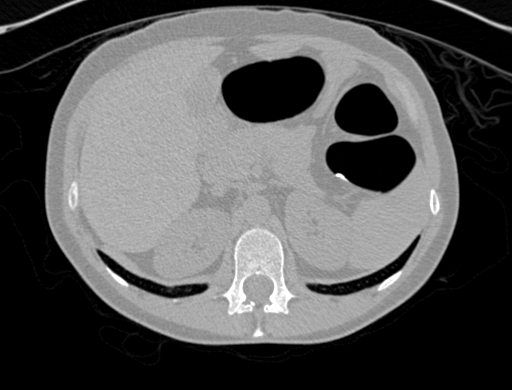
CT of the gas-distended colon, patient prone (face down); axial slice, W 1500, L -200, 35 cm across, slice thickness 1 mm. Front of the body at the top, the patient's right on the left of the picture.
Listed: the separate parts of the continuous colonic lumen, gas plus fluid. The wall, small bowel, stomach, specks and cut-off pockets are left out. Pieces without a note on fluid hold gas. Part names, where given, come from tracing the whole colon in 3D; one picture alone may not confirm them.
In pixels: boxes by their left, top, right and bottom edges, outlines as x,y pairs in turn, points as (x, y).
The slice lies about 12 cm above the top of the iliac crests. The open lumen of the colon shows in 3 places.
Transverse colon, near the midline, at (l=222, t=57, r=323, b=121): 4.1 cm wide. Descending colon near the left colic (splenic) flexure, on the patient's left, at (l=326, t=136, r=414, b=191): 3.5 cm wide, gas, with bright residue at its wall. Transverse colon near the left colic (splenic) flexure, on the patient's left, at (l=335, t=84, r=397, b=134): 3.3 cm wide.